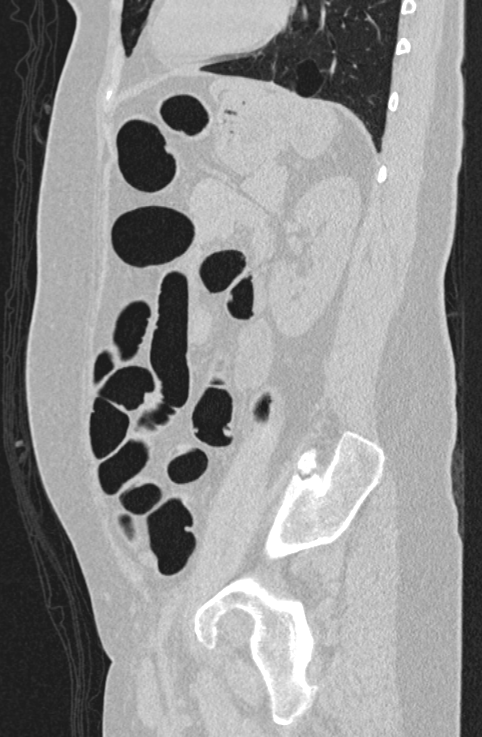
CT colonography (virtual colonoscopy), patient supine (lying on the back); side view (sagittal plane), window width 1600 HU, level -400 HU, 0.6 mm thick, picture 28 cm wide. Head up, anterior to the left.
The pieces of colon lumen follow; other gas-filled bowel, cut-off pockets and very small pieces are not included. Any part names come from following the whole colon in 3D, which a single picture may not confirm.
Pixels: a box is [left, top, right, bottom], an outline [x, y, x, y, ...], a point [x, y].
The plane lies 5 cm left of the midline. Colon lumen: 5 pieces.
| Part | Place | Width | Content |
| --- | --- | --- | --- |
| transverse colon | [112, 206, 193, 267] | 3.4 cm | gas-filled, no fluid |
| left colic (splenic) flexure running into the transverse colon | [117, 120, 174, 191] | 2.8 cm | no fluid |
| sigmoid colon | [148, 500, 194, 574] | 2.2 cm | gas only |
| left colic (splenic) flexure | [161, 96, 207, 134] | 2.0 cm | filled with gas |
| junction of the sigmoid and descending colon | [272, 393, 282, 417] | 0.6 cm | filled with fluid, not tagged, about 10 HU |